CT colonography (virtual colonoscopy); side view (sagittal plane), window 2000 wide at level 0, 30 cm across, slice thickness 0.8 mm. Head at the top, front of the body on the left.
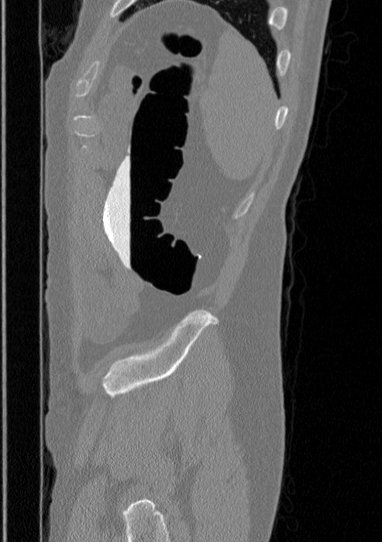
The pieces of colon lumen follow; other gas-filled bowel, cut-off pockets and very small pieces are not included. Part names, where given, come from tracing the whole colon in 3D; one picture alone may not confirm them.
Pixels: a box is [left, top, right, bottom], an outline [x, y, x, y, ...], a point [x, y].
Patient prone: fluid settles along the front wall.
The plane lies 12 cm left of the midline. 2 separate pieces of colon lumen.
Loop of colon at outline [183, 65, 190, 72, 188, 92, 182, 95, 187, 103, 183, 114, 187, 125, 183, 144, 173, 147, 181, 152, 182, 163, 175, 176, 166, 179, 171, 183, 167, 196, 154, 199, 159, 204, 158, 213, 142, 216, 144, 220, 159, 221, 162, 231, 157, 238, 171, 235, 172, 248, 180, 240, 197, 257, 189, 288, 176, 294, 158, 288, 123, 263, 105, 233, 103, 210, 117, 170, 132, 146, 134, 120, 141, 102, 147, 94, 157, 92, 150, 88, 152, 78]: 4.0 cm wide, about 20% fluid, tagged (770 HU), up to 23 mm deep, fluid at [103, 155, 131, 267]. Loop of colon at [163, 35, 200, 56]: 1.4 cm wide, no fluid.